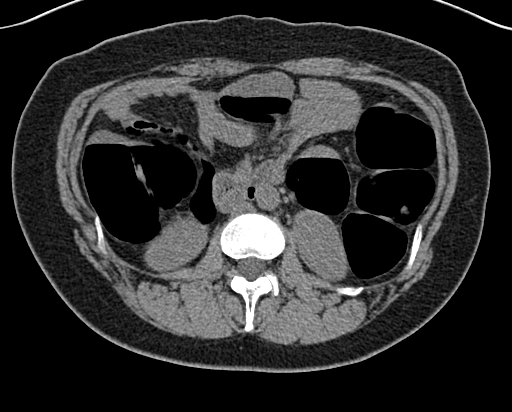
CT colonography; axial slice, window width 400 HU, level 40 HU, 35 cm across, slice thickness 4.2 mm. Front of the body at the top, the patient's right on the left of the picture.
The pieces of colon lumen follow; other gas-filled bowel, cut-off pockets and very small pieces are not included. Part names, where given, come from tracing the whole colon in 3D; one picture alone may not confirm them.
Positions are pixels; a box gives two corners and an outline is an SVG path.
Position: prone (face down), as the fluid layers on the anterior side.
Height: about 9 cm above the top of the iliac crests. Colon lumen: 7 pieces.
Colon, on the patient's right, at outline M101 130L124 138L123 147L136 184L153 205L154 221L137 228L130 239L119 237L106 226L87 186L86 141Z: 3.4 cm wide, fluid fills about 10%, not tagged, about 30 HU, up to 12 mm deep, fluid at x1=86 y1=130 x2=126 y2=147. Colon, on the patient's right, at outline M149 141L159 142L156 147L158 150L165 144L169 149L178 152L188 160L193 171L191 185L179 199L169 205L163 204L160 200L139 153L142 147L139 143Z: 2.9 cm wide, almost all gas. Colon, near the midline, at x1=220 y1=72 x2=292 y2=117: 2.7 cm wide, 65% of it is fluid, not tagged, about 40 HU, up to 21 mm deep, fluid at x1=220 y1=72 x2=292 y2=101. Colon, on the patient's left, at x1=296 y1=146 x2=348 y2=212: 3.1 cm wide, about 15% fluid, untagged (60 HU), up to 11 mm deep, fluid at x1=296 y1=146 x2=340 y2=161. Colon, on the patient's left, at x1=343 y1=214 x2=405 y2=276: 3.6 cm wide, gas only. Colon, on the patient's left, at x1=358 y1=108 x2=433 y2=167: 3.4 cm wide, gas-filled, no fluid. Colon, on the patient's left, at x1=358 y1=171 x2=433 y2=214: 2.3 cm wide, gas only.
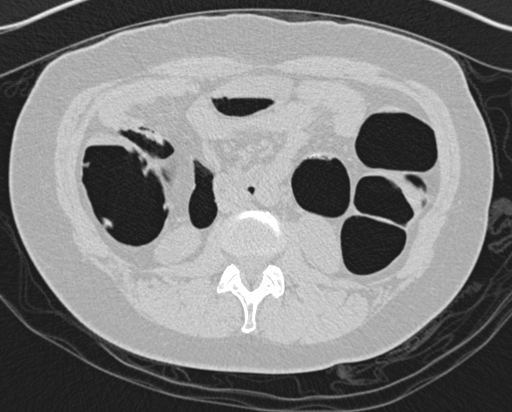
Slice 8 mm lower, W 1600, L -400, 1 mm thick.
The open lumen of the colon shows in 7 places.
Colon, on the patient's right, at x1=83 y1=133 x2=167 y2=245: 4.0 cm wide, fluid fills about 5%, untagged (20 HU), up to 10 mm deep, fluid at x1=86 y1=133 x2=121 y2=147. Colon, near the midline, at x1=211 y1=76 x2=293 y2=115: 2.6 cm wide, fluid fills about 65%, not tagged, about 40 HU, up to 16 mm deep, fluid at x1=211 y1=76 x2=293 y2=99. Colon, on the patient's left, at x1=292 y1=159 x2=349 y2=216: 3.6 cm wide, gas only. Colon, on the patient's left, at x1=341 y1=216 x2=405 y2=274: 3.6 cm wide, gas-filled, no fluid. Colon, on the patient's left, at x1=354 y1=176 x2=412 y2=223: 2.6 cm wide, gas-filled, no fluid. Colon, on the patient's left, at x1=356 y1=113 x2=436 y2=170: 3.8 cm wide, no fluid. Colon, on the patient's left, at x1=407 y1=175 x2=424 y2=186: 0.5 cm wide, gas only.
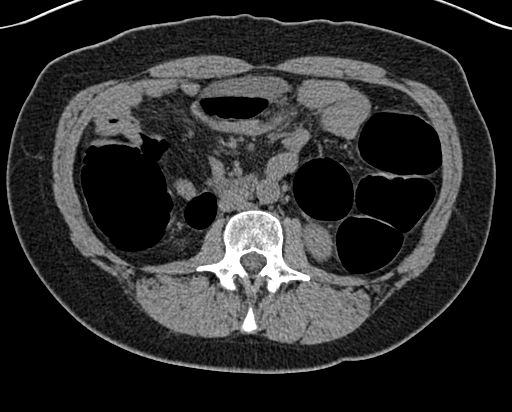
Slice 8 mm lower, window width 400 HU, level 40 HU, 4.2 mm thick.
The open lumen of the colon shows in 7 places.
Colon, on the patient's right, at x1=82 y1=142 x2=171 y2=235: 4.7 cm wide, filled with gas. Colon, on the patient's right, at outline M157 235L159 237L155 241L147 246L140 248H124L117 243Z: 0.7 cm wide, filled with gas. Colon, near the midline, at x1=201 y1=76 x2=286 y2=117: 2.8 cm wide, about 65% fluid, not tagged, about 30 HU, up to 17 mm deep, fluid at x1=201 y1=76 x2=286 y2=100. Colon, on the patient's left, at x1=295 y1=160 x2=351 y2=219: 3.8 cm wide, gas-filled, no fluid. Colon, on the patient's left, at x1=338 y1=218 x2=401 y2=271: 3.5 cm wide, no fluid. Colon, on the patient's left, at x1=357 y1=177 x2=433 y2=230: 2.9 cm wide, filled with gas. Colon, on the patient's left, at x1=360 y1=114 x2=440 y2=173: 3.9 cm wide, filled with gas.